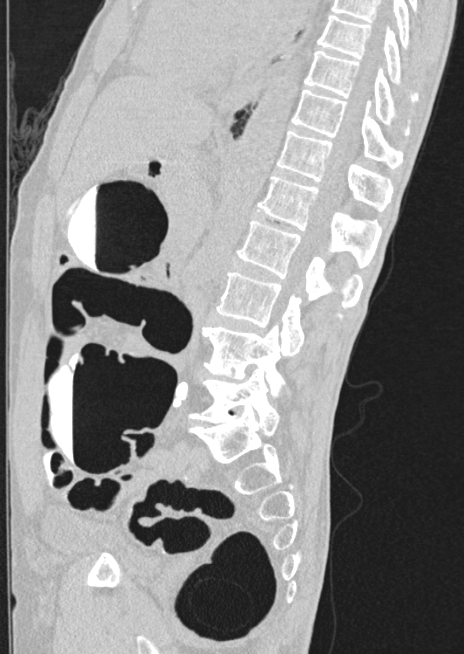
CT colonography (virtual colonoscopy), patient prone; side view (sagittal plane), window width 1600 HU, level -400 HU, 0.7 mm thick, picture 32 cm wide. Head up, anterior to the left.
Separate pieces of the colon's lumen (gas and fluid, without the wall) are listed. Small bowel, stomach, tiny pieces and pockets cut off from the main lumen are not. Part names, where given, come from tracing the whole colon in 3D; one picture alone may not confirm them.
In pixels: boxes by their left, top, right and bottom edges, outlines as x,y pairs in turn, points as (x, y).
The plane lies 1 cm right of the midline. Colon lumen: 4 pieces.
1. Cecum: outline (87,344,103,346,105,356,116,352,120,364,126,362,123,354,162,360,175,371,176,383,186,386,184,398,178,405,169,405,157,426,125,428,120,439,129,445,128,460,99,473,88,472,72,462,51,427,50,381,75,354,82,365,81,352); 5.6 cm wide; fluid fills about 20%, contrast-tagged, about 770 HU, up to 20 mm deep, fluid at (l=49, t=354, r=78, b=461) and (l=171, t=384, r=186, b=405).
2. Transverse colon: (l=65, t=181, r=167, b=272); 5.8 cm wide; fluid fills about 25%, contrast-tagged, about 640 HU, up to 24 mm deep, fluid at (l=65, t=187, r=99, b=269).
3. Sigmoid colon: outline (161,480,169,484,179,481,186,489,219,491,233,505,232,514,215,517,203,513,200,507,176,509,171,504,156,502,154,508,160,514,136,519,142,528,150,528,165,518,195,517,207,526,209,536,199,547,185,551,167,551,160,536,146,544,129,526,134,505,143,502,150,486); 2.3 cm wide; gas only.
4. Rectum near the sigmoid colon: (l=175, t=532, r=275, b=640); 5.3 cm wide; no fluid.